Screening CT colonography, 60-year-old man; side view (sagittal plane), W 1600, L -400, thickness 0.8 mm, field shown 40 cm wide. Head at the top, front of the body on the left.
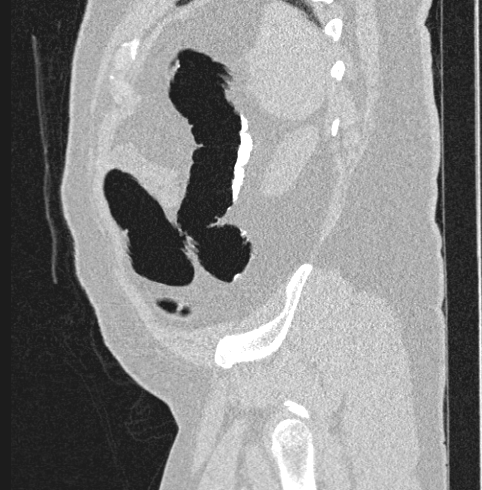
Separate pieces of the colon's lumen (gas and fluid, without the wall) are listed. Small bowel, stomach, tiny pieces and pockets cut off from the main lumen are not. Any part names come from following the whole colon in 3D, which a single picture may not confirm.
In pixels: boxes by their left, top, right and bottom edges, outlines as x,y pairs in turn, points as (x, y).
Position: supine (face up), as the fluid layers on the posterior side.
The plane lies 11 cm left of the midline. Colon lumen: 3 pieces.
Sigmoid colon at outline (112,170,132,176,158,203,178,235,185,235,184,247,179,248,193,268,187,284,159,282,133,267,129,230,115,220,105,195,105,178): 4.1 cm wide, gas only. Sigmoid colon at (l=159, t=301, r=176, b=312): 0.8 cm wide, gas only. Descending colon near the left colic (splenic) flexure at outline (185,50,223,65,227,74,217,74,225,82,220,83,223,97,233,112,246,120,244,132,251,140,248,158,240,167,243,175,237,197,220,217,213,217,216,221,206,225,232,225,245,239,241,244,249,243,248,260,230,281,218,278,201,264,195,245,199,244,177,221,188,192,193,153,205,146,196,142,194,126,169,96,170,83,181,65,178,56): 4.3 cm wide, 5% of it is fluid, tagged (1510 HU), fluid at outline (238,115,242,115,246,120,247,127,244,132,249,135,251,146,246,162,240,167,243,170,243,175,238,188,237,197,232,199,232,190,230,189,232,188,231,179,234,178,233,171,237,158,236,150,240,144,240,136,238,132,241,129,241,120,240,116).